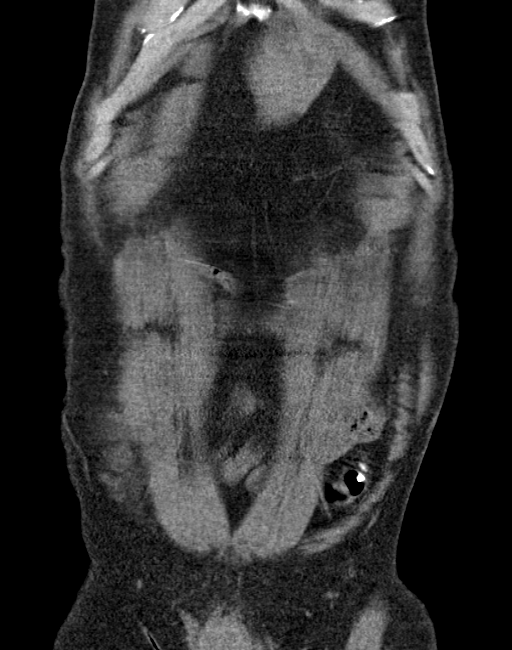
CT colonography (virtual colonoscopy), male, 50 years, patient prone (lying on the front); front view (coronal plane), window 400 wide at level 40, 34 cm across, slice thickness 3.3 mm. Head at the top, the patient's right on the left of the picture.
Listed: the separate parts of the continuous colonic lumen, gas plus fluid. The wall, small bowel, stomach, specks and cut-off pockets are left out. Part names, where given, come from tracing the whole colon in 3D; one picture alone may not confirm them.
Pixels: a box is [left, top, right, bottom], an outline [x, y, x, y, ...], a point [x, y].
2 separate pieces of colon lumen.
1. Cecum, on the patient's right: [108, 434, 139, 440]; 0.5 cm wide; filled with fluid, untagged (0 HU).
2. Sigmoid colon, on the patient's left: [349, 475, 361, 492]; 0.6 cm wide; gas only.